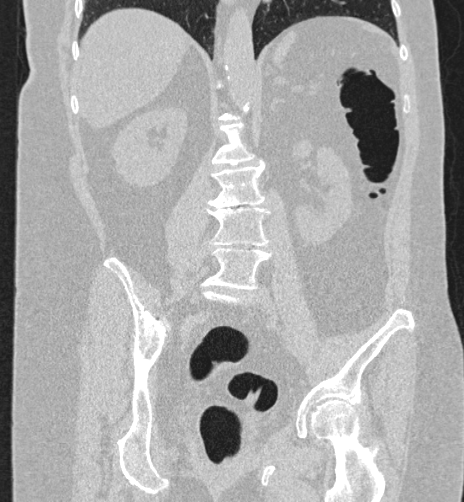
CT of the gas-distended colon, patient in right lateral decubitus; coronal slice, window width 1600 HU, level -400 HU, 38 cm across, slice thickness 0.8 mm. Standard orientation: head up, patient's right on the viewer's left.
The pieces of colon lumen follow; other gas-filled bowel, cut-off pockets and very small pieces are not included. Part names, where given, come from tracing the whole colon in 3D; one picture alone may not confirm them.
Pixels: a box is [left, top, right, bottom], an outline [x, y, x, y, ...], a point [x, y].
Colon lumen: 4 pieces.
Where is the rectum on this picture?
Near the midline, [200, 406, 239, 462], 3.0 cm wide, gas-filled, no fluid.
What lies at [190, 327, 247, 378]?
Sigmoid colon near the rectum, 2.7 cm wide, no fluid.
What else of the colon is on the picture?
Sigmoid colon, near the midline, outline [245, 373, 259, 375, 261, 378, 272, 381, 276, 386, 276, 398, 274, 403, 267, 409, 260, 410, 256, 409, 255, 406, 262, 390, 261, 385, 254, 391, 250, 388, 244, 398, 238, 398, 231, 393, 229, 389, 231, 380, 237, 375], 1.6 cm wide, filled with gas.
Descending colon near the splenic flexure, on the patient's left, outline [350, 69, 366, 76, 372, 74, 370, 70, 374, 71, 375, 77, 393, 94, 389, 102, 393, 103, 393, 129, 397, 130, 398, 140, 391, 170, 382, 181, 370, 180, 364, 171, 371, 166, 363, 163, 358, 147, 360, 140, 347, 120, 346, 114, 352, 108, 341, 101, 344, 85, 341, 81], 3.5 cm wide, filled with gas.